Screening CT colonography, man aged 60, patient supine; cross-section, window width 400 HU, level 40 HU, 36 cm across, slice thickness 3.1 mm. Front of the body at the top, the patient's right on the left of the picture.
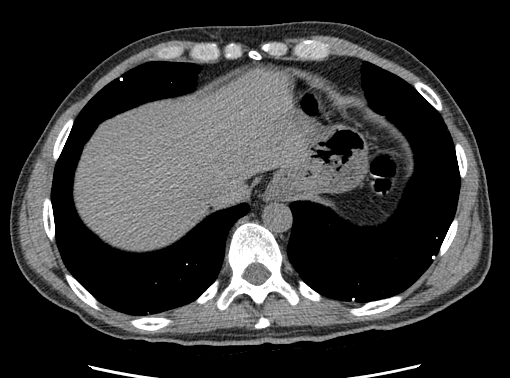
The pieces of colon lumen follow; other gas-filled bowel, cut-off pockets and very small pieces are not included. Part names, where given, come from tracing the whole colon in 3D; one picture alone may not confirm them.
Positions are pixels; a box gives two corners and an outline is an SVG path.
Height: about 18 cm above the top of the iliac crests. Colon lumen: one piece.
Splenic flexure, on the patient's left, at x1=372 y1=159 x2=392 y2=175: 1.1 cm wide, no fluid.